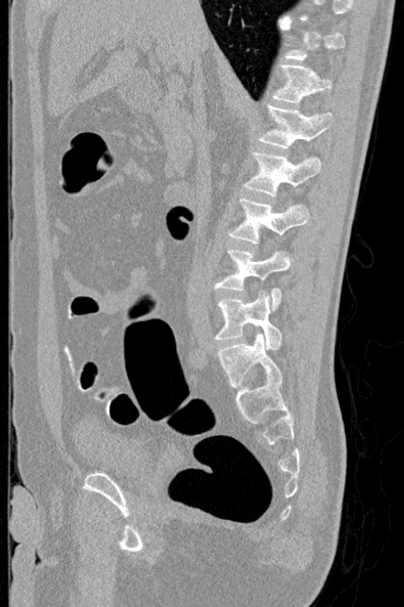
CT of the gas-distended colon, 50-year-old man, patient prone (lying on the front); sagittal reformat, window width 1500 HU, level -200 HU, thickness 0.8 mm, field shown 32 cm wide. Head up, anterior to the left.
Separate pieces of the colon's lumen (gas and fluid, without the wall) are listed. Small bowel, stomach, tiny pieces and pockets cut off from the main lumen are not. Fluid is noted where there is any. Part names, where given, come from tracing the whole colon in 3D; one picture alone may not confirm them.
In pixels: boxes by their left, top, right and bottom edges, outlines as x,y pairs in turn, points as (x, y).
The plane lies 2 cm right of the midline. The open lumen of the colon shows in 4 places.
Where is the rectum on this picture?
(l=169, t=436, r=271, b=522), 4.8 cm wide.
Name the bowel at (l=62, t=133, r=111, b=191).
Transverse colon, 2.6 cm wide.
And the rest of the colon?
Sigmoid colon near the rectum, outline (151,319,165,322,170,329,188,390,172,413,194,399,202,400,214,420,205,431,189,434,176,430,168,423,172,413,152,419,136,397,126,370,125,333,132,323), 4.1 cm wide.
Sigmoid colon, (l=130, t=300, r=151, b=317), 0.9 cm wide.